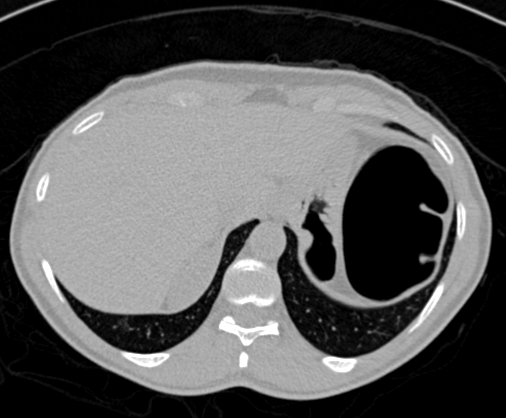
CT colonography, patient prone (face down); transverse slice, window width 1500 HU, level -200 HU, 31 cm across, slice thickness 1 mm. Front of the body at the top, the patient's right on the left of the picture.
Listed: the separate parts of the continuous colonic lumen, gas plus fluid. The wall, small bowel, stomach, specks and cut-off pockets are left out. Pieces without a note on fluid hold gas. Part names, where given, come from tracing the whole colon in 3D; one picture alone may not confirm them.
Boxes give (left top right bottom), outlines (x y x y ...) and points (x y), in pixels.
Level: about 18 cm above the iliac crests. One piece of colon lumen.
1. Loop of colon, on the patient's left: (343 146 447 299); 5.0 cm wide.